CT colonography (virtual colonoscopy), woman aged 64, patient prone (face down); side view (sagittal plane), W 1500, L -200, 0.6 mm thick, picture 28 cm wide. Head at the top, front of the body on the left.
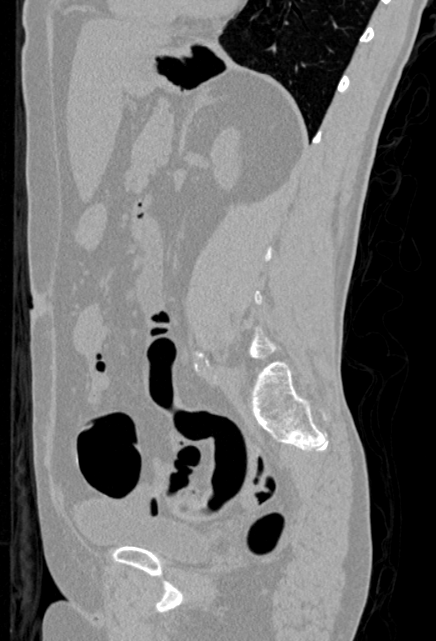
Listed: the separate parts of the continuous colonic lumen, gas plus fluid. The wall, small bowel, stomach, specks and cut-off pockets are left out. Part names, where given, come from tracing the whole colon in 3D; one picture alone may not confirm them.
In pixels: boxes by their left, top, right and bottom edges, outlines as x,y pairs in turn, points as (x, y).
The plane lies 4 cm left of the midline. 4 separate pieces of colon lumen.
Transverse colon at (l=78, t=412, r=140, b=498): 3.7 cm wide, gas only. Sigmoid colon at (l=148, t=339, r=175, b=408): 1.7 cm wide, gas-filled, no fluid. Sigmoid colon at outline (178,411,204,411,225,417,237,427,242,437,245,451,243,479,236,493,217,509,211,509,208,504,214,496,215,439,212,435,199,439,187,438,175,425,174,417): 2.0 cm wide, gas-filled, no fluid. Rectum at (l=248, t=514, r=283, b=553): 1.8 cm wide, no fluid.